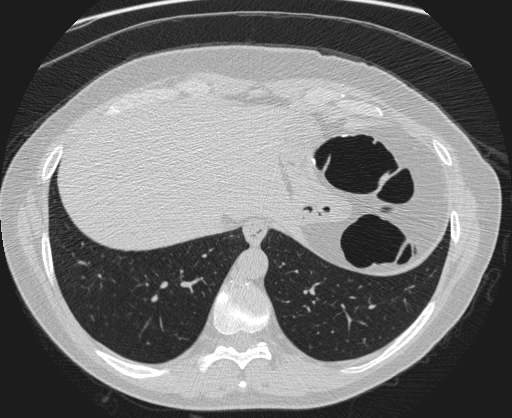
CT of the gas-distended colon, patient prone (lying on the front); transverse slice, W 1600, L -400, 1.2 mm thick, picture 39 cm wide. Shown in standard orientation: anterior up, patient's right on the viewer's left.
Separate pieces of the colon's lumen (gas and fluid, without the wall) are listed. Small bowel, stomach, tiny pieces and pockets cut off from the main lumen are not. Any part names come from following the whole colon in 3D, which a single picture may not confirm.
In pixels: boxes by their left, top, right and bottom edges, outlines as x,y pairs in turn, points as (x, y).
The slice lies about 22 cm above the iliac crests. Colon lumen: 4 pieces.
1. Colon, on the patient's left: (l=315, t=135, r=397, b=193); 4.0 cm wide; filled with gas.
2. Colon, on the patient's left: (l=341, t=215, r=404, b=267); 3.4 cm wide; no fluid.
3. Colon, on the patient's left: (l=377, t=169, r=412, b=202); 2.0 cm wide; gas only.
4. Colon, on the patient's left: (l=398, t=245, r=410, b=263); 0.6 cm wide; filled with gas.
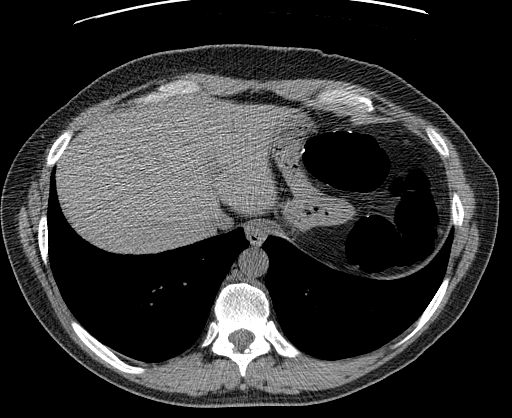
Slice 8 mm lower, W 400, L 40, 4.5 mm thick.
The open lumen of the colon shows in 2 places.
1. Colon, on the patient's left: (l=304, t=132, r=386, b=190); 4.0 cm wide; filled with gas.
2. Colon, on the patient's left: outline (412,195,427,198,431,204,434,215,430,223,434,231,432,248,411,263,405,258,402,264,366,270,361,265,364,258,360,253,356,261,348,254,348,242,354,228,365,218,379,217,391,225,398,240,402,239,407,234,399,229,397,212,406,197); 3.1 cm wide; no fluid.
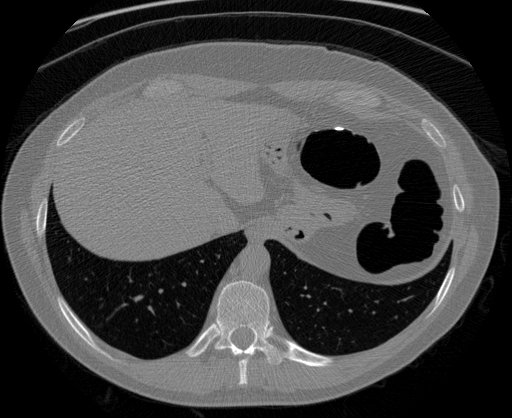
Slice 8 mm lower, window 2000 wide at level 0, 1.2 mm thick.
2 separate pieces of colon lumen.
1. Colon, on the patient's left: (l=301, t=130, r=379, b=187); 4.2 cm wide; gas, with bright residue at its wall.
2. Colon, on the patient's left: outline (411,160,428,166,439,191,435,203,442,209,439,216,442,223,439,229,432,230,437,240,430,255,421,260,401,262,379,272,368,271,358,260,359,234,367,225,381,223,380,228,388,231,387,238,395,235,390,220,392,208,396,197,405,191,398,181,405,164); 3.6 cm wide; no fluid.